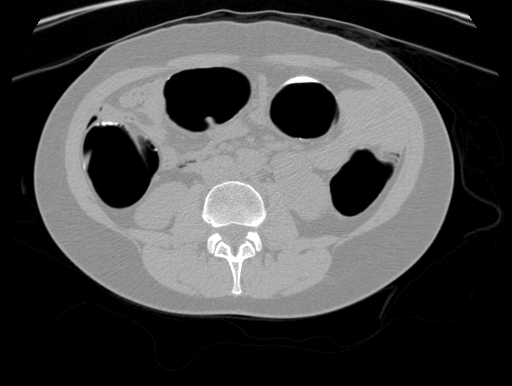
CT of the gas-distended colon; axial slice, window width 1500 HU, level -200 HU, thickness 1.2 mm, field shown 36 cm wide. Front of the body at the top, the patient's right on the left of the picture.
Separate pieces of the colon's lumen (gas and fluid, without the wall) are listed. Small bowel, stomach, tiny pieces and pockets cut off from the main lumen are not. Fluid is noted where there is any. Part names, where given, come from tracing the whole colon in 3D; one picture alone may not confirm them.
Boxes give (left top right bottom), outlines (x y x y ...) and points (x y), in pixels.
Patient prone (face down): fluid settles along the front wall.
Height: about 5 cm above the iliac crests. Colon lumen: 4 pieces.
1. Ascending colon, on the patient's right: (84 121 158 207); 3.9 cm wide; under 5% fluid, contrast-tagged, about 360 HU, up to 4 mm deep, fluid at (97 121 117 126).
2. Transverse colon, near the midline: (164 68 249 130); 3.6 cm wide.
3. Transverse colon, on the patient's left: (270 76 335 137); 4.0 cm wide; about 5% fluid, contrast-tagged, about 1200 HU, up to 8 mm deep, fluid at (285 76 318 86).
4. Descending colon, on the patient's left: outline (362 150 368 151 377 161 390 165 392 169 373 200 361 211 346 215 334 205 330 183 354 153); 3.1 cm wide.